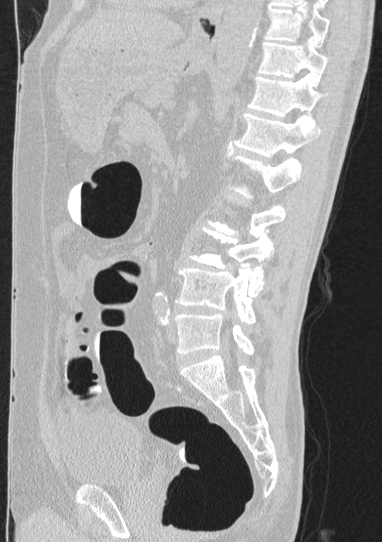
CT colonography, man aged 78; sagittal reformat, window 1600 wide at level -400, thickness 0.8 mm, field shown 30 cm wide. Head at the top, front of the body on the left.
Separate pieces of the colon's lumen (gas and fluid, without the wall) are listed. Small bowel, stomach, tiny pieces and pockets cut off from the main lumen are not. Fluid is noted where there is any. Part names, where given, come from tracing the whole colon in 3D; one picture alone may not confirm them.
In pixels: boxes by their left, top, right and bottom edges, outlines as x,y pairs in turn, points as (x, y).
The fluid lies against the anterior wall of the bowel, so the patient is prone.
The plane lies 2 cm left of the midline. 6 separate pieces of colon lumen.
1. Colonic loop: outline (80,358,87,358,91,362,90,371,96,375,96,378,91,379,91,381,95,384,87,387,85,394,90,396,86,398,82,398,84,396,83,393,80,394,73,392,73,390,68,385,71,381,65,378,65,372,68,371,68,366,70,363,73,360); 1.8 cm wide; gas-filled; some tagged residue lies along the wall.
2. Colonic loop: (l=68, t=162, r=141, b=237); 4.0 cm wide; 10% of it is fluid, contrast-tagged, about 710 HU, up to 12 mm deep, fluid at (l=68, t=183, r=82, b=224).
3. Colonic loop: (l=94, t=261, r=139, b=303); 2.4 cm wide.
4. Colonic loop: outline (104,331,118,331,126,335,132,346,132,356,153,389,154,396,150,404,138,415,123,413,113,402,104,368,95,350,96,336); 3.1 cm wide; about 5% fluid, tagged (540 HU), up to 5 mm deep, fluid at (l=95, t=333, r=100, b=359).
5. Colonic loop: (l=102, t=309, r=123, b=325); 1.4 cm wide.
6. Colonic loop: outline (175,407,195,410,210,424,222,428,248,467,251,497,226,528,190,530,162,522,169,485,182,469,200,468,186,459,185,440,174,443,150,429,153,414); 4.9 cm wide; gas, with bright residue at its wall.